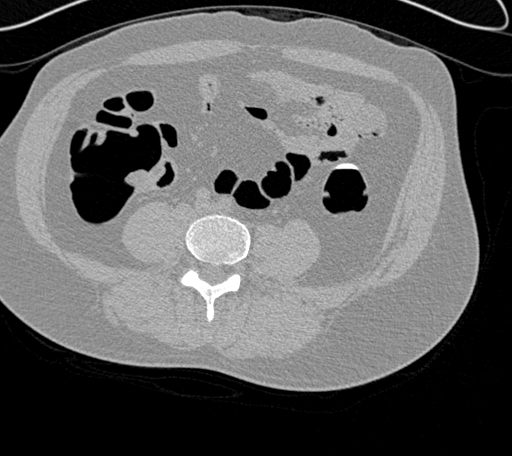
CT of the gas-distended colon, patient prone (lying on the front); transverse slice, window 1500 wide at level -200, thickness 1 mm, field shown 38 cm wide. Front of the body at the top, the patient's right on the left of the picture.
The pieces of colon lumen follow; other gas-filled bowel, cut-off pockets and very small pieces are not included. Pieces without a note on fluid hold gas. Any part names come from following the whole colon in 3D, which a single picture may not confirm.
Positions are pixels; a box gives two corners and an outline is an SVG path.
The slice lies at the iliac crests. 2 separate pieces of colon lumen.
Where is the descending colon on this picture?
On the patient's left, x1=323 y1=164 x2=366 y2=212, 2.6 cm wide, about 5% fluid, tagged bright, near 1010 HU, up to 5 mm deep, fluid at x1=336 y1=164 x2=357 y2=170.
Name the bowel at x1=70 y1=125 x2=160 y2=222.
Cecum near the ascending colon, 3.8 cm wide.
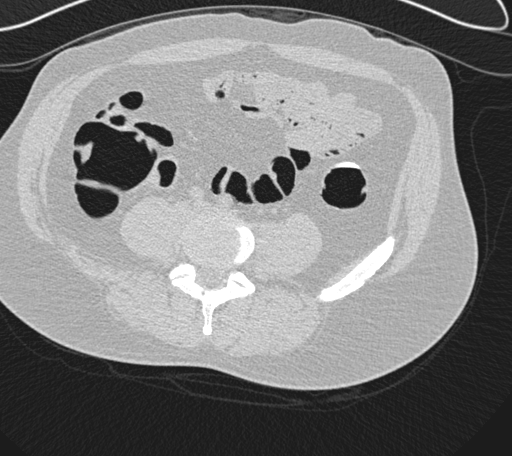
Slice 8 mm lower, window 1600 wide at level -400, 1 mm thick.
3 separate pieces of colon lumen.
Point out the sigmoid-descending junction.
On the patient's left, x1=322 y1=162 x2=365 y2=207, 2.7 cm wide, 5% of it is fluid, tagged (810 HU), up to 6 mm deep, fluid at x1=336 y1=162 x2=358 y2=169.
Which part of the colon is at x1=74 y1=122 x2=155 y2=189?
Cecum, 3.9 cm wide.
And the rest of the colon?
Cecum near the ascending colon, on the patient's right, x1=75 y1=185 x2=117 y2=216, 2.0 cm wide.
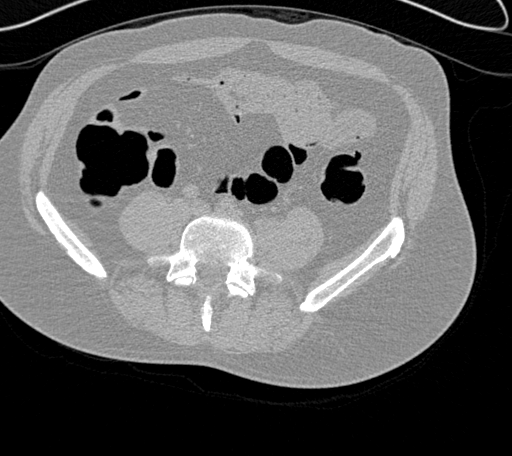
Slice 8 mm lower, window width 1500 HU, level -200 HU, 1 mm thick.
The open lumen of the colon shows in 2 places.
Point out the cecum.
On the patient's right, x1=76 y1=125 x2=147 y2=195, 3.9 cm wide.
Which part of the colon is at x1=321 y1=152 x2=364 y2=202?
Sigmoid-descending junction, 2.2 cm wide.